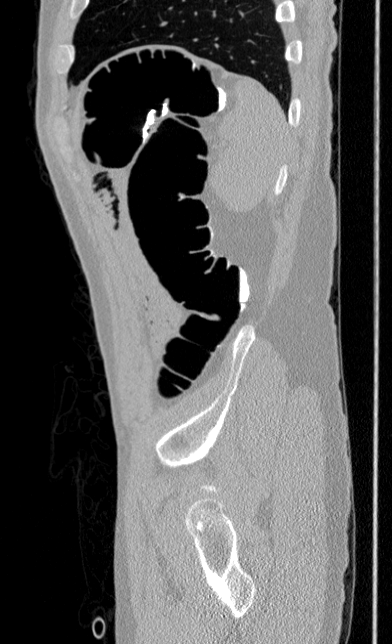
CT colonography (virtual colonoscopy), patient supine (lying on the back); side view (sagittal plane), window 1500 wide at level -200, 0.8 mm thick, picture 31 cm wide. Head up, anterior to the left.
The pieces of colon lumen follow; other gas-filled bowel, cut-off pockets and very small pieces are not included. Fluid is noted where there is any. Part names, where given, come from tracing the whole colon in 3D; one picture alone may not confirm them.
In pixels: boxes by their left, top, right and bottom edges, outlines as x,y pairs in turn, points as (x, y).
The plane lies 11 cm left of the midline. Colon lumen: 4 pieces.
1. Left colic (splenic) flexure running into the transverse colon: outline (144,50,149,51,151,58,157,50,164,59,165,51,180,53,190,60,192,72,203,67,213,86,225,93,223,108,204,116,174,112,167,96,160,103,166,105,164,115,158,115,156,109,148,110,153,111,154,120,125,165,105,166,94,151,91,161,82,144,86,125,97,119,88,117,85,110,85,96,92,91,90,80,103,68,110,73,109,63,123,56,135,53,141,63,140,52); 5.0 cm wide; fluid fills about 5%, tagged (1410 HU), fluid at (l=215, t=87, r=225, b=111), (l=160, t=103, r=167, b=115) and (l=141, t=111, r=154, b=140).
2. Descending colon near the sigmoid colon: outline (167,119,196,130,206,145,206,154,195,156,206,163,200,193,186,195,178,191,176,200,198,200,203,204,211,216,213,238,202,248,187,252,209,252,203,260,212,257,212,261,204,274,212,271,219,258,224,258,226,270,231,266,243,270,249,287,244,307,238,310,214,349,208,350,207,359,193,379,164,361,167,345,175,338,191,341,180,332,191,315,213,321,221,316,187,308,184,300,174,299,144,254,129,209,132,168,144,146); 4.6 cm wide; under 5% fluid, contrast-tagged, about 1000 HU, up to 10 mm deep, fluid at (l=206, t=215, r=211, b=223), (l=207, t=225, r=213, b=239) and (l=237, t=268, r=249, b=309).
3. Sigmoid-descending junction: outline (163,369,188,381,188,386,186,388,183,388,178,384,173,383,172,384,180,392,175,395,164,395,160,391,158,383,161,376,160,372); 1.1 cm wide.
4. Descending colon near the left colic (splenic) flexure: (l=178, t=116, r=198, b=126); 0.5 cm wide.